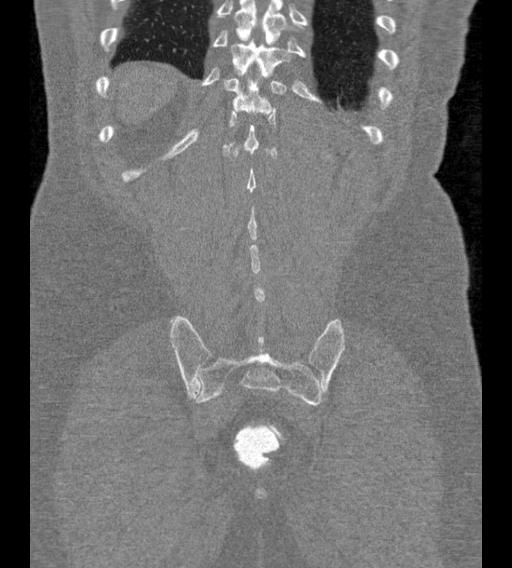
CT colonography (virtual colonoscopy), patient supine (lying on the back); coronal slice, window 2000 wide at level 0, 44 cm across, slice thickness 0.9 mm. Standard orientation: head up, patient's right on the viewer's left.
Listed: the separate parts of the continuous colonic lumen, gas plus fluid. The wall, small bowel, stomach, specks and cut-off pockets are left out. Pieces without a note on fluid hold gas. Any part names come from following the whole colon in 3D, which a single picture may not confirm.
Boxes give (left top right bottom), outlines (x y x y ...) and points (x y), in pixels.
One piece of colon lumen.
Loop of colon, near the midline, at (234 425 281 470): 2.8 cm wide, filled with fluid, tagged (930 HU).